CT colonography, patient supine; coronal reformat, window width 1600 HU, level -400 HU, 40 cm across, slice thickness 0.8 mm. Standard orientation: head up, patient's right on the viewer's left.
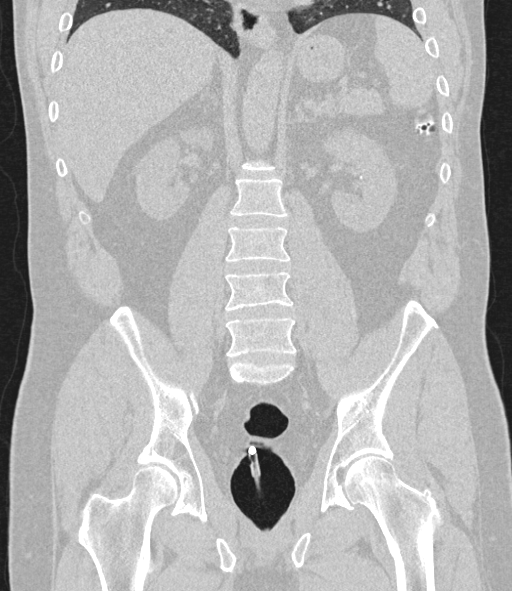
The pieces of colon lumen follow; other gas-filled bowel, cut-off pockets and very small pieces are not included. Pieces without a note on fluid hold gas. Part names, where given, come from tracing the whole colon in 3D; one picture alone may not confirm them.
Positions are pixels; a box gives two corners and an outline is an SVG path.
2 separate pieces of colon lumen.
Rectum, near the midline, at outline M256 448L269 450L277 456L293 480L294 492L288 506L271 528L266 526L261 529L245 514L235 502L231 490L234 471L247 456L250 475L260 494L261 469Z: 2.6 cm wide. Rectosigmoid region, near the midline, at x1=245 y1=404 x2=287 y2=436: 2.4 cm wide.